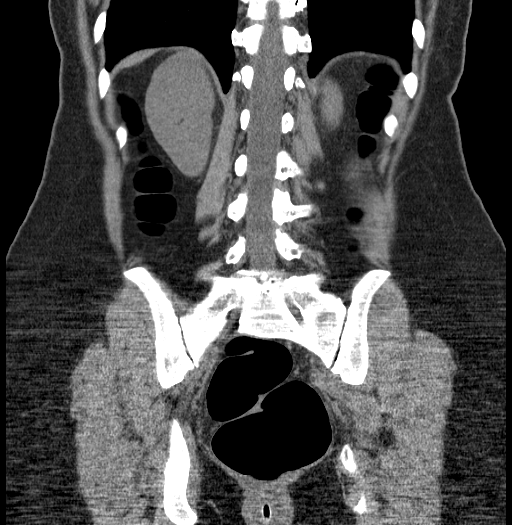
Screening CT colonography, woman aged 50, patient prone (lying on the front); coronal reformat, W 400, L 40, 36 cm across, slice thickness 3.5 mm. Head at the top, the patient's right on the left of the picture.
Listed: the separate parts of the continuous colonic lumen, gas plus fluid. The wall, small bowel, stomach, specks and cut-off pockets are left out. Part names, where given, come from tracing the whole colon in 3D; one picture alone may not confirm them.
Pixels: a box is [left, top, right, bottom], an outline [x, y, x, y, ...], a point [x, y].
Colon lumen: 6 pieces.
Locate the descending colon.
On the patient's left, [358, 92, 386, 130], 1.8 cm wide, no fluid; on the patient's left, [370, 72, 393, 88], 1.0 cm wide, no fluid.
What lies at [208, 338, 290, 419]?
Upper rectum or lowest sigmoid colon, 3.2 cm wide, gas-filled, no fluid.
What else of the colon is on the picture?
Upper cecum or lowest ascending colon, on the patient's right, [138, 169, 168, 190], 1.5 cm wide, gas only.
Upper cecum or lowest ascending colon, on the patient's right, [139, 196, 172, 221], 1.8 cm wide, no fluid.
Rectum, near the midline, outline [295, 383, 309, 387, 325, 411, 330, 439, 324, 451, 305, 464, 263, 477, 225, 463, 212, 444, 219, 430, 238, 420, 261, 415, 267, 396], 4.8 cm wide, gas only.